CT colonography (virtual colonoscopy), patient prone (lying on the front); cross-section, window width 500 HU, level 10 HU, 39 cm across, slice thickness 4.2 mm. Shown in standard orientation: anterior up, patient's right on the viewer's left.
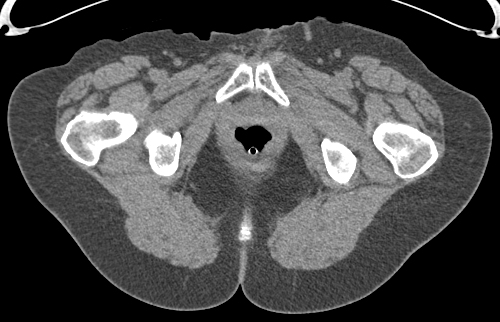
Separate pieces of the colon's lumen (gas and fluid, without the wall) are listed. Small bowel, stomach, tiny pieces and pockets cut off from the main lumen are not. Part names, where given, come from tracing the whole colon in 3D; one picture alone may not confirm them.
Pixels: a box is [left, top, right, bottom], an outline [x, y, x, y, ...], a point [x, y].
Height: about 16 cm below the iliac crests. One piece of colon lumen.
Rectum, near the midline, at [236, 128, 269, 148]: 1.2 cm wide, no fluid.